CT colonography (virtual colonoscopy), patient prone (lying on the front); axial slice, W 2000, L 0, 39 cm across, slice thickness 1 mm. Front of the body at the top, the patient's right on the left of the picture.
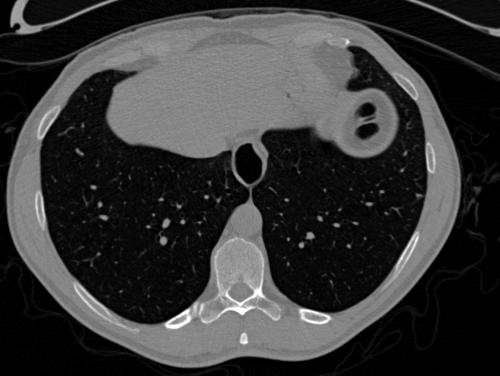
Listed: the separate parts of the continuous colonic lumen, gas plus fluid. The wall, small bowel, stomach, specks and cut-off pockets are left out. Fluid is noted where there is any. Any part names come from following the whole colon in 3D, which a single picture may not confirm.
Positions are pixels; a box gives two corners and an outline is an SVG path.
Level: about 21 cm above the top of the iliac crests. The open lumen of the colon shows in 2 places.
Left colic (splenic) flexure, on the patient's left, at x1=358 y1=123 x2=376 y2=137: 0.9 cm wide. Left colic (splenic) flexure, on the patient's left, at x1=360 y1=103 x2=374 y2=116: 0.9 cm wide.